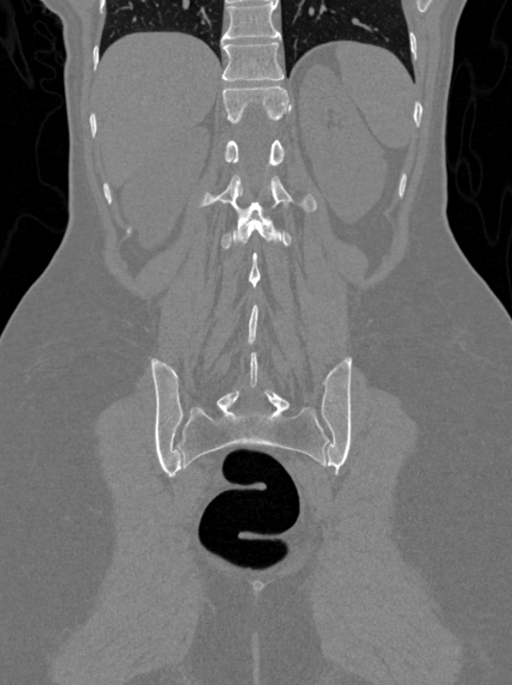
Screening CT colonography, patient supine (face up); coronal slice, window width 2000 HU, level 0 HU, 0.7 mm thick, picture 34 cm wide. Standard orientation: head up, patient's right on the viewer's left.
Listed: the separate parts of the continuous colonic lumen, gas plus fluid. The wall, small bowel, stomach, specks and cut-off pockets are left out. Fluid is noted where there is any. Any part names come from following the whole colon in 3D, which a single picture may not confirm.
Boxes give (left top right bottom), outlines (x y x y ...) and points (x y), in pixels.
One piece of colon lumen.
1. Stretch from the rectum to the sigmoid colon, near the midline: (199 450 298 568); 3.0 cm wide.